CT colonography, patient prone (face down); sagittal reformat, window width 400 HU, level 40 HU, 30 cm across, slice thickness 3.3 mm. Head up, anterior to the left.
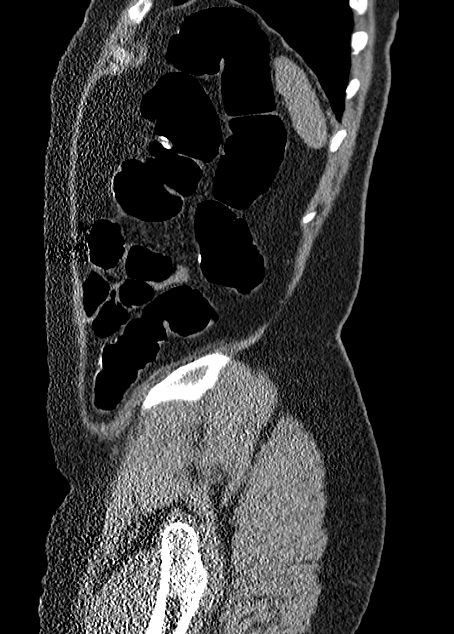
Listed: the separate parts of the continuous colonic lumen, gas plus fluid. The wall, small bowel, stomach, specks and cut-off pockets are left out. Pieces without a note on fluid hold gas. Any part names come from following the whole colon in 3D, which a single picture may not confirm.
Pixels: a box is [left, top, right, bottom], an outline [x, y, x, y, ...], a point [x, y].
The plane lies 10 cm left of the midline. Colon lumen: 6 pieces.
Colonic loop at outline [185, 286, 191, 292, 198, 292, 208, 305, 206, 323, 184, 334, 172, 329, 171, 322, 162, 317, 164, 336, 154, 341, 157, 348, 153, 358, 135, 370, 118, 399, 108, 406, 100, 405, 97, 383, 105, 368, 105, 348, 117, 344, 132, 322, 143, 319, 159, 298]: 2.6 cm wide. Colonic loop at outline [157, 144, 178, 158, 191, 160, 200, 174, 187, 194, 174, 183, 152, 174, 163, 191, 180, 204, 173, 215, 152, 220, 128, 211, 115, 193, 115, 178, 122, 174, 127, 161, 136, 161, 149, 171, 150, 160, 159, 159, 152, 153]: 2.7 cm wide, gas-filled; some tagged residue lies along the wall. Colonic loop at outline [171, 74, 189, 76, 211, 104, 219, 137, 215, 153, 209, 160, 176, 151, 172, 139, 156, 130, 160, 116, 156, 114, 149, 118, 142, 111, 145, 97, 164, 76]: 3.5 cm wide. Colonic loop at outline [216, 8, 247, 13, 265, 36, 270, 109, 228, 111, 223, 87, 227, 61, 224, 55, 219, 57, 215, 72, 188, 71, 171, 60, 170, 45, 187, 19]: 3.3 cm wide. Colonic loop at [196, 201, 262, 290]: 3.4 cm wide. Colonic loop at [215, 116, 284, 206]: 3.5 cm wide.